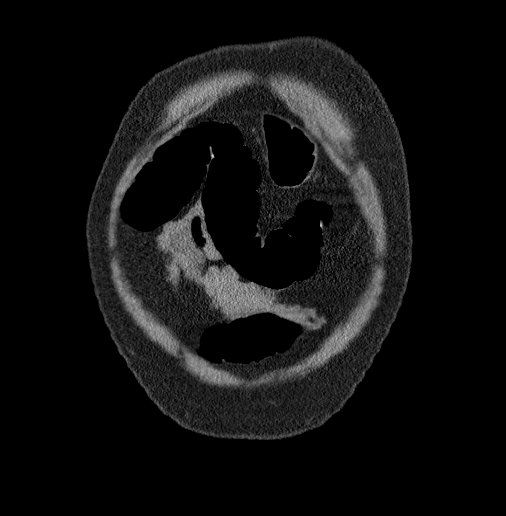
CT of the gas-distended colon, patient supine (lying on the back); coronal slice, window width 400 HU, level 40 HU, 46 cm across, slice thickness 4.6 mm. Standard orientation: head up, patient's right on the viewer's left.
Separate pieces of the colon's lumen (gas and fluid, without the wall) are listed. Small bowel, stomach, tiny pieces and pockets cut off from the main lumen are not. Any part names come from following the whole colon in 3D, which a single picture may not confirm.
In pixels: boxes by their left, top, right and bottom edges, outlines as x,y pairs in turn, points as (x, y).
2 separate pieces of colon lumen.
| Part | Side | Place | Width | Content |
| --- | --- | --- | --- | --- |
| transverse colon | across the midline | outline (214,123,233,127,257,165,259,180,252,189,257,215,249,244,258,238,262,251,277,230,294,239,286,224,303,220,298,214,306,203,316,203,324,213,317,220,317,262,308,276,268,285,248,277,219,248,203,202,217,158,211,143,197,187,173,216,148,229,125,218,126,196,160,148) | 4.9 cm | filled with gas |
| sigmoid colon | across the midline | (l=203, t=315, r=291, b=359) | 3.5 cm | filled with gas |